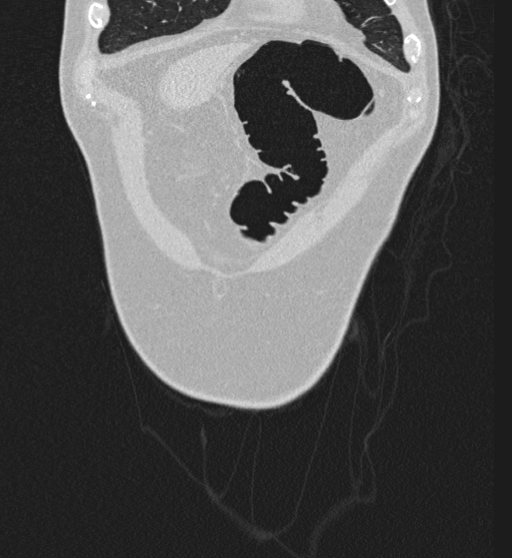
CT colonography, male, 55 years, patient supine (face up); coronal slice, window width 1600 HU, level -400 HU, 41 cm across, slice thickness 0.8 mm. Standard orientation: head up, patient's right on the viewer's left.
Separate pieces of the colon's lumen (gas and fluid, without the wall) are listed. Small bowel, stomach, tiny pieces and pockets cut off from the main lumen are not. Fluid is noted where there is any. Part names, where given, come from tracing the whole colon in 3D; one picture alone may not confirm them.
Boxes give (left top right bottom), outlines (x y x y ...) and points (x y), in pixels.
Colon lumen: one piece.
| Part | Side | Place | Width |
| --- | --- | --- | --- |
| loop of colon | near the midline | outline (306 40 326 45 339 62 354 64 372 96 357 116 342 119 310 107 287 79 281 80 285 93 311 113 312 138 320 143 315 150 324 154 319 160 325 161 326 173 316 194 290 202 295 208 282 212 284 222 268 222 273 233 260 241 246 236 242 231 248 227 231 217 234 200 252 181 271 194 268 175 281 182 281 173 294 181 300 176 287 170 289 163 276 167 260 159 263 151 250 143 248 121 235 108 234 76 263 45 300 46) | 4.7 cm |